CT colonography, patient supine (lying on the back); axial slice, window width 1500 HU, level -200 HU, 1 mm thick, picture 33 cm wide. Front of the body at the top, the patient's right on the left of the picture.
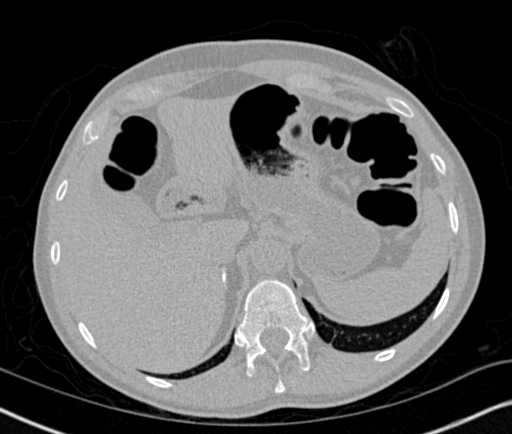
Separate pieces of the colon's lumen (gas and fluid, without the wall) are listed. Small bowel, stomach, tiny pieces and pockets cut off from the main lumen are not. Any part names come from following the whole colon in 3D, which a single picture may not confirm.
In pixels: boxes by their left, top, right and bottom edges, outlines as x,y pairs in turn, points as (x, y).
The slice lies about 15 cm above the iliac crests. Colon lumen: 5 pieces.
Colon, on the patient's right, at (l=104, t=166, r=133, b=189): 1.1 cm wide, no fluid. Colon, on the patient's right, at (l=110, t=116, r=156, b=174): 2.7 cm wide, gas-filled, no fluid. Colon, on the patient's left, at (l=313, t=117, r=348, b=148): 1.1 cm wide, no fluid. Colon, on the patient's left, at (l=348, t=113, r=416, b=178): 2.9 cm wide, gas-filled, no fluid. Colon, on the patient's left, at (l=357, t=189, r=415, b=225): 2.3 cm wide, gas-filled, no fluid.